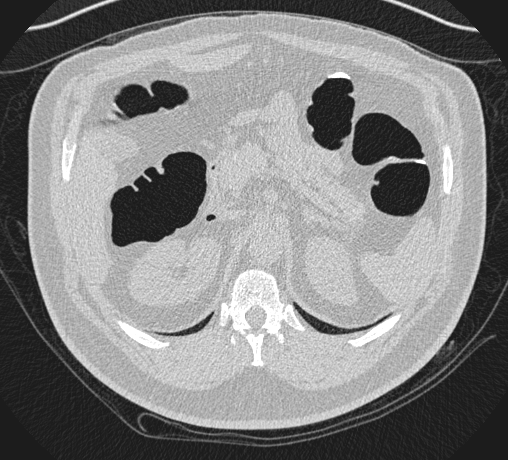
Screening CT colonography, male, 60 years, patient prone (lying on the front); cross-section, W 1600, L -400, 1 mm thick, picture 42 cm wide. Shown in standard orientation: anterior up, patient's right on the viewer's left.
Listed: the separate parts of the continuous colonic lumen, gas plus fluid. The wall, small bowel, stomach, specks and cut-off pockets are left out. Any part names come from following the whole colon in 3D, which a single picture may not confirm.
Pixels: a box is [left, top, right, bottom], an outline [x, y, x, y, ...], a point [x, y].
Height: about 15 cm above the top of the iliac crests. Colon lumen: 5 pieces.
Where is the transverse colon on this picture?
Transverse colon running into the hepatic flexure, on the patient's right, [111, 152, 205, 245], 4.5 cm wide, filled with gas; on the patient's right, outline [156, 81, 180, 86, 186, 91, 186, 99, 171, 108, 160, 106, 155, 111, 140, 113, 131, 117, 116, 103, 115, 100, 122, 89, 129, 85, 141, 86, 151, 98, 153, 97, 154, 93, 151, 85], 2.5 cm wide, gas-filled, no fluid; on the patient's left, [307, 73, 354, 149], 3.3 cm wide, about 5% fluid, tagged (1400 HU), up to 6 mm deep, fluid at [329, 73, 349, 79]; splenic flexure running into the transverse colon, on the patient's left, [352, 113, 423, 164], 3.7 cm wide, gas-filled, no fluid.
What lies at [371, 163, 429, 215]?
Descending colon running into the splenic flexure, 4.0 cm wide, gas, with bright residue at its wall.